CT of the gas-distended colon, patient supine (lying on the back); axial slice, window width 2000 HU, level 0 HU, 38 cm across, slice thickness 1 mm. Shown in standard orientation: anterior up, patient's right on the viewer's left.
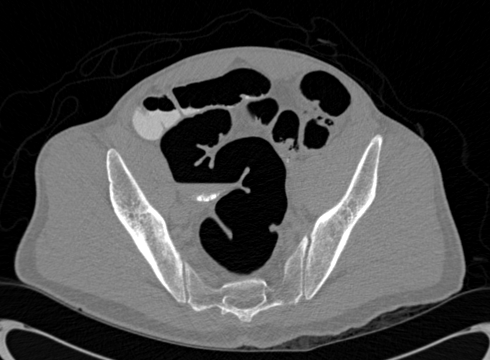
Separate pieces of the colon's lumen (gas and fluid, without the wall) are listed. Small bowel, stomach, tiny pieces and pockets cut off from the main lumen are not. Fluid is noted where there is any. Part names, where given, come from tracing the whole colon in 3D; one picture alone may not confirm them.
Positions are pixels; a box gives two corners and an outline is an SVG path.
Level: about 9 cm below the top of the iliac crests. Colon lumen: 5 pieces.
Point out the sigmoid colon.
Sigmoid colon near the rectum, near the midline, outline M216 109L228 112L229 129L219 132L217 142L211 146L195 144L204 151L193 162L195 167L209 157L207 166L212 169L222 147L235 140L257 137L268 142L285 170V211L278 224L271 222L267 227L277 235L274 246L263 264L247 273L230 270L211 256L201 242L200 229L209 218L229 240L233 238L232 230L217 214L216 204L234 190L251 192L242 183L250 167L245 166L237 180L227 182L218 197L195 201L177 193L176 180L161 149L163 136L181 121Z, 3.4 cm wide, about 5% fluid, about 110 HU, up to 16 mm deep, fluid at x1=175 y1=181 x2=226 y2=201; near the midline, outline M269 98L275 101L277 110L267 123H263L260 116L258 117L249 110L248 105L252 102H258Z, 1.5 cm wide; on the patient's left, x1=273 y1=111 x2=298 y2=146, 1.7 cm wide; on the patient's left, x1=301 y1=71 x2=349 y2=115, 2.3 cm wide; on the patient's left, x1=304 y1=120 x2=328 y2=147, 1.7 cm wide.
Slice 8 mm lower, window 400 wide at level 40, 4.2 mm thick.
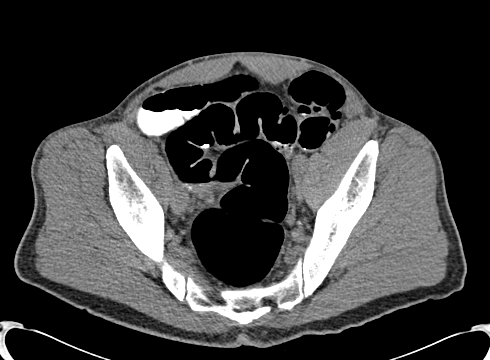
Colon lumen: 5 pieces.
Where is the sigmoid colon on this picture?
On the patient's right, outline M214 105L230 109L233 115L231 134L235 141L233 139L229 143L219 142L212 128L208 129L212 139L210 144L182 138L186 145L200 150L199 156L187 165L188 169L203 161L210 164L206 171L208 180H186L171 161L168 152L169 140L180 128Z, 2.0 cm wide, gas-filled; some tagged residue lies along the wall; near the midline, outline M254 94H270L276 97L281 107L274 124L279 126L285 118H291L295 125L293 139L283 142L279 139L268 138L263 127L264 118L261 115L256 117L257 132L252 136H243L237 108L245 98Z, 1.8 cm wide; on the patient's left, outline M310 72L322 74L341 87L343 93L342 98L337 106L331 107L333 102L331 99H327L321 104L313 98L305 102L293 96L290 90L293 82Z, 2.1 cm wide; on the patient's left, x1=300 y1=118 x2=333 y2=147, 1.7 cm wide.
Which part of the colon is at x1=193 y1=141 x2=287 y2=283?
Rectum near the sigmoid colon, 4.6 cm wide.
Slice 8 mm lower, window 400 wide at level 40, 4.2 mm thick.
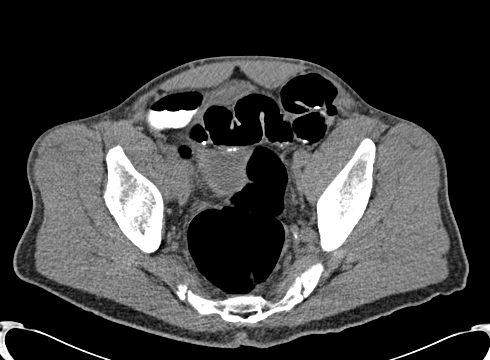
The open lumen of the colon shows in 6 places.
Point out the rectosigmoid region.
Rectum near the sigmoid colon, near the midline, x1=189 y1=208 x2=283 y2=291, 4.8 cm wide; near the midline, outline M259 150L270 153L282 166L285 174L280 199L281 206L273 213L237 204L234 200L236 195L248 185L256 183L250 175L249 167L253 156Z, 2.4 cm wide.
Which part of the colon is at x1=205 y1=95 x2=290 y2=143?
Sigmoid colon, 1.8 cm wide.
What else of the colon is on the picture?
Sigmoid colon, on the patient's right, x1=194 y1=128 x2=204 y2=140, 0.7 cm wide.
Sigmoid colon, on the patient's left, outline M309 75H316L329 83L331 89L335 91L334 95L329 101L326 97L321 99L320 105H310L301 99H293L291 103L300 107L303 111L296 112L292 109H287L282 96L283 88L295 78Z, 2.2 cm wide.
Sigmoid colon, on the patient's left, x1=294 y1=113 x2=324 y2=140, 1.9 cm wide.